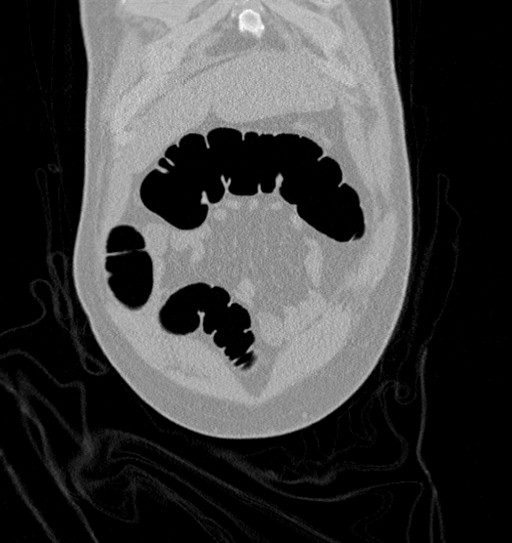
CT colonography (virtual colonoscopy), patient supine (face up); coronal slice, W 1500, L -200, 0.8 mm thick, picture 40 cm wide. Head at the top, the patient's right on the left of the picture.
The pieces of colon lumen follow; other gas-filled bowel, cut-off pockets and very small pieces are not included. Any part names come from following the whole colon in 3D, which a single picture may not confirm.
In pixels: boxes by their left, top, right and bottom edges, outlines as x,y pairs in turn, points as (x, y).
The open lumen of the colon shows in 3 places.
Cecum, on the patient's right, at (l=106, t=226, r=152, b=307): 3.1 cm wide, gas only. Transverse colon, across the midline, at outline (219,128,238,131,243,141,253,132,314,142,321,150,316,160,333,160,341,173,337,186,345,183,357,196,360,237,337,240,300,216,297,204,280,193,279,171,270,192,258,182,250,195,232,193,231,177,222,173,221,197,211,202,204,190,200,193,206,214,191,228,148,208,141,186,153,170,169,172,159,164,162,158,175,165,167,150,178,148,189,134,201,135,209,149,207,136): 3.8 cm wide, gas only. Sigmoid colon, near the midline, at outline (198,283,210,289,223,289,229,297,227,307,236,303,246,310,249,326,242,332,250,331,253,337,244,352,251,352,248,366,245,366,246,362,236,365,240,358,230,359,226,355,227,347,214,341,216,329,210,333,204,330,206,314,203,310,197,309,199,321,192,331,175,333,162,324,160,312,170,297): 2.7 cm wide, no fluid.